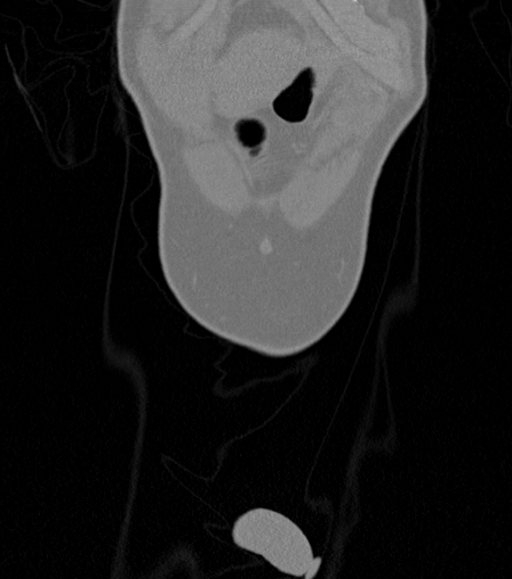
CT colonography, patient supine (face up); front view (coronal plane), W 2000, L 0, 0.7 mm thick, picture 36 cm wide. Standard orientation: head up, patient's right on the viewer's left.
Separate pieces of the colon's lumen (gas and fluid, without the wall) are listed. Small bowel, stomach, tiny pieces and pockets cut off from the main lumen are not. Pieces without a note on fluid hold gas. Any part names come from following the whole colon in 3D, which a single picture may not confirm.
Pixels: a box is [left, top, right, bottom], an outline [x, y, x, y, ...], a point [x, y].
One piece of colon lumen.
Hepatic flexure, near the midline, at [238, 121, 263, 146]: 1.6 cm wide.